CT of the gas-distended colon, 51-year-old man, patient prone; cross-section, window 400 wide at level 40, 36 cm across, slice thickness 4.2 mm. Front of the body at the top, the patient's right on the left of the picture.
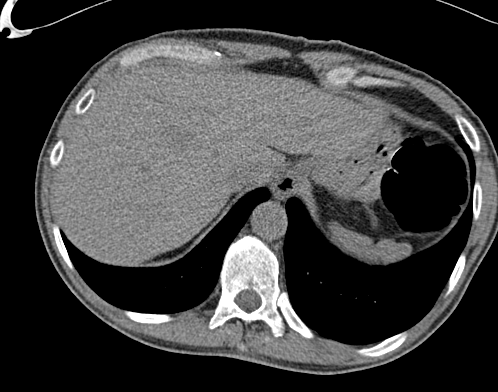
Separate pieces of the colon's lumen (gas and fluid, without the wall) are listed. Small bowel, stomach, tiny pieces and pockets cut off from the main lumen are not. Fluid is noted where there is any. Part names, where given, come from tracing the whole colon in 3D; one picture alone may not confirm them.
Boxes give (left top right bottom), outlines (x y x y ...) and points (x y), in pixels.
The slice lies about 16 cm above the top of the iliac crests. Colon lumen: one piece.
1. Splenic flexure, on the patient's left: (383 140 465 228); 4.4 cm wide.